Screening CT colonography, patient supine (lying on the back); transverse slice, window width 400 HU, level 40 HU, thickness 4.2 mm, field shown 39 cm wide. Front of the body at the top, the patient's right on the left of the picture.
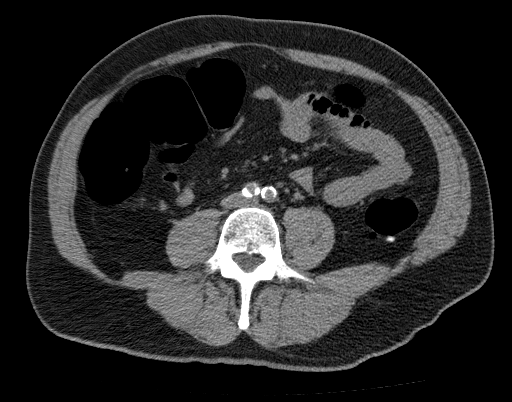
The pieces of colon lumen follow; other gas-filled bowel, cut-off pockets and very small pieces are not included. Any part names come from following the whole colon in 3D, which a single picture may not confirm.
Positions are pixels; a box gives two corners and an outline is an SVG path.
Height: about 1 cm above the iliac crests. The open lumen of the colon shows in 5 places.
1. Ascending colon, on the patient's right: x1=81 y1=120 x2=146 y2=201; 3.5 cm wide; filled with gas.
2. Ascending colon, on the patient's right: outline M116 106L122 107L131 120L136 124L105 115L108 109Z; 0.9 cm wide; no fluid.
3. Transverse colon, on the patient's right: x1=127 y1=77 x2=204 y2=143; 4.2 cm wide; filled with gas.
4. Transverse colon, near the midline: outline M213 60L233 64L243 79L238 106L230 123L225 126L211 124L189 80L191 73H194L198 89L202 92L206 78L204 65Z; 3.0 cm wide; filled with gas.
5. Descending colon, on the patient's left: x1=367 y1=201 x2=415 y2=232; 2.4 cm wide; gas-filled, no fluid.
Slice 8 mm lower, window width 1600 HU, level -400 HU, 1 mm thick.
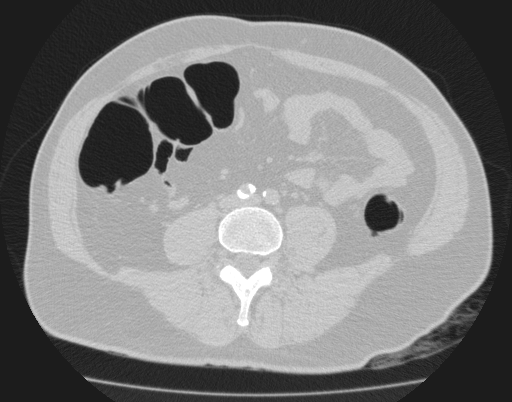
4 separate pieces of colon lumen.
1. Ascending colon, on the patient's right: x1=79 y1=102 x2=152 y2=191; 4.9 cm wide; filled with gas.
2. Transverse colon, on the patient's right: outline M166 77L181 81L186 94L208 123L211 132L199 142L187 144L178 137L174 139L165 134L148 114L144 102L139 99L140 92L143 98L146 88L149 89L154 81Z; 3.3 cm wide; no fluid.
3. Transverse colon, on the patient's right: outline M213 62L232 67L238 80L237 91L232 99V119L224 127L214 124L211 114L202 106L195 90L184 75L185 70L192 65Z; 3.3 cm wide; gas-filled, no fluid.
4. Descending colon near the sigmoid colon, on the patient's left: x1=365 y1=196 x2=398 y2=230; 2.1 cm wide; filled with gas.
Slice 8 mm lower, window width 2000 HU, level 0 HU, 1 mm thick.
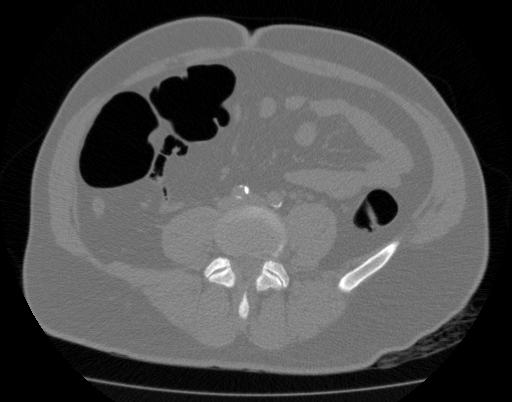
The open lumen of the colon shows in 4 places.
1. Ascending colon, on the patient's right: x1=80 y1=92 x2=156 y2=186; 4.9 cm wide; gas-filled, no fluid.
2. Transverse colon, on the patient's right: x1=150 y1=65 x2=234 y2=140; 3.9 cm wide; no fluid.
3. Junction of the sigmoid and descending colon, on the patient's left: x1=355 y1=206 x2=370 y2=229; 0.9 cm wide; gas-filled, no fluid.
4. Junction of the sigmoid and descending colon, on the patient's left: x1=367 y1=190 x2=396 y2=223; 1.7 cm wide; gas only.